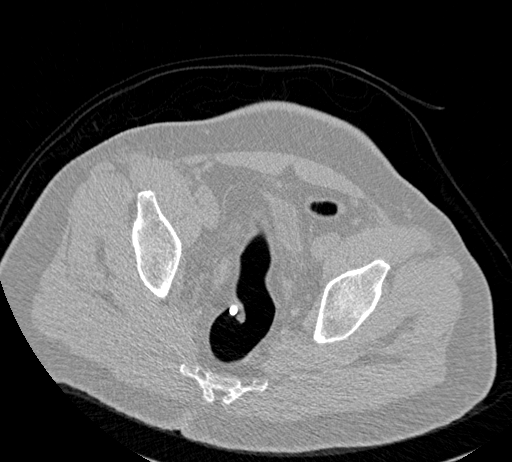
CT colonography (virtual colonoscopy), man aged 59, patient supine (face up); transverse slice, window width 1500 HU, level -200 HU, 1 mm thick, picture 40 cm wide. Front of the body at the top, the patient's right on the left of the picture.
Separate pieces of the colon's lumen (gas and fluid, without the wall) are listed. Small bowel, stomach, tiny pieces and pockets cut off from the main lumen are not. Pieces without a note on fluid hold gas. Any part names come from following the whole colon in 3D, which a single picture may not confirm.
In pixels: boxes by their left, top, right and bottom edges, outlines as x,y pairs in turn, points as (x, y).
Level: about 11 cm below the top of the iliac crests. The open lumen of the colon shows in 2 places.
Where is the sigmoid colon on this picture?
On the patient's left, (l=312, t=202, r=336, b=214), 0.9 cm wide.
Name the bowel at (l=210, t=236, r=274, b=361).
Rectum near the sigmoid colon, 3.0 cm wide, gas-filled; some tagged residue lies along the wall.